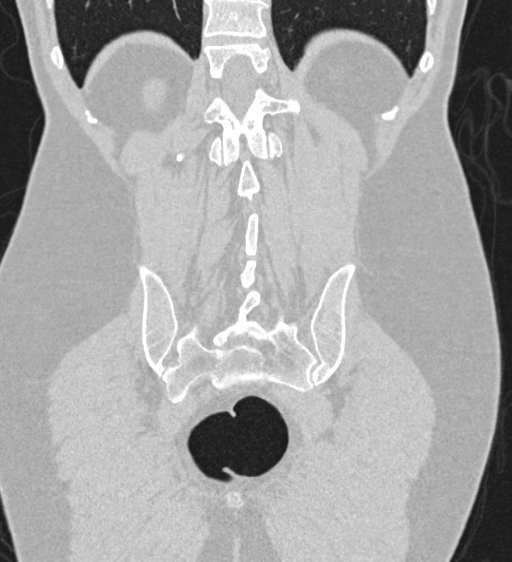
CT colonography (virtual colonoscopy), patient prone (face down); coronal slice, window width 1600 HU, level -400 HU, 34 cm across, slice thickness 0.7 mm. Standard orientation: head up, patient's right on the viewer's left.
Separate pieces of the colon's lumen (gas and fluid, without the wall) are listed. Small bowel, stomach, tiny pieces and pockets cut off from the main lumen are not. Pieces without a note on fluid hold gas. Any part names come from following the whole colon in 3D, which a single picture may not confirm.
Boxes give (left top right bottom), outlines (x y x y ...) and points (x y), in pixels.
One piece of colon lumen.
1. Rectum near the sigmoid colon, near the midline: (189 397 287 479); 4.1 cm wide.